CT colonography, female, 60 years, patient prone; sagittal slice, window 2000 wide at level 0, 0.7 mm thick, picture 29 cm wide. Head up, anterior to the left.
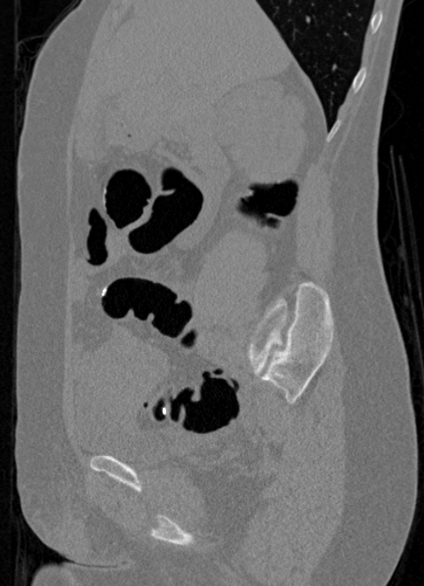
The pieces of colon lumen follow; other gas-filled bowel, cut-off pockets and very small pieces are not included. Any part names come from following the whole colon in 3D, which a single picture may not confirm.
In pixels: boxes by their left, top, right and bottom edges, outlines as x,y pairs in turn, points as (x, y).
The plane lies 6 cm right of the midline. Colon lumen: 7 pieces.
1. Colon: outline (123,278,138,278,160,284,173,292,176,296,173,302,175,304,183,301,187,303,190,317,177,335,163,334,152,323,155,317,152,311,143,319,136,316,132,308,120,317,108,314,102,299,110,285); 2.2 cm wide; gas, with bright residue at its wall.
2. Colon: (l=106, t=170, r=150, b=227); 2.7 cm wide; filled with gas.
3. Colon: outline (169,168,181,173,198,189,202,198,199,211,190,224,158,249,140,252,133,247,129,235,152,217,154,202,158,197,167,197,176,190,174,187,163,188,163,174); 2.5 cm wide; gas only.
4. Colon: (l=155, t=400, r=164, b=419); 0.5 cm wide; no fluid.
5. Colon: outline (205,372,209,378,225,380,233,389,238,410,235,417,231,417,227,424,210,431,197,432,184,426,187,415,183,403,178,407,177,419,172,418,171,401,187,388,192,392,189,400,199,401,202,398,201,388,205,381,203,376); 2.5 cm wide; no fluid.
6. Colon: (l=182, t=332, r=194, b=345); 0.6 cm wide; no fluid.
7. Colon: (l=242, t=181, r=296, b=217); 2.0 cm wide; no fluid.